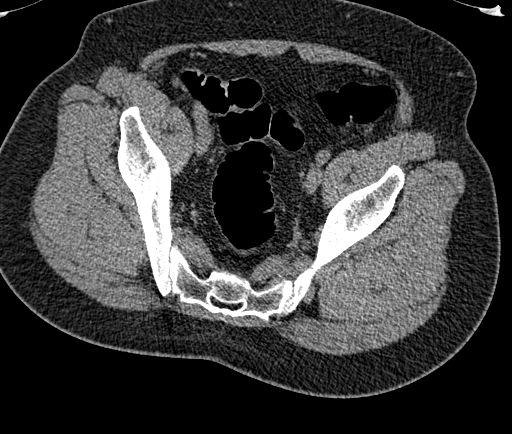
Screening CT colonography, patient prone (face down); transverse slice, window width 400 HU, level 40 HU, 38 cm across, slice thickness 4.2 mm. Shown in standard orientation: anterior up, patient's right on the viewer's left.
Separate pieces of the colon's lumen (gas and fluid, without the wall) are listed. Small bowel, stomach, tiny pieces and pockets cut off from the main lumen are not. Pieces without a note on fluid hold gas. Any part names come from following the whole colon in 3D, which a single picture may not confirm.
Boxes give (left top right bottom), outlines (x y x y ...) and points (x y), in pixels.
Level: about 9 cm below the iliac crests. Colon lumen: 3 pieces.
Upper rectum or lowest sigmoid colon, near the midline, at (213 143 273 244): 3.7 cm wide. Sigmoid colon, near the midline, at outline (278 115 284 116 285 118 283 122 287 126 301 134 302 142 296 149 286 147 278 138 272 135 272 123 275 117): 1.4 cm wide. Sigmoid colon, on the patient's left, at (325 84 393 122): 2.3 cm wide.